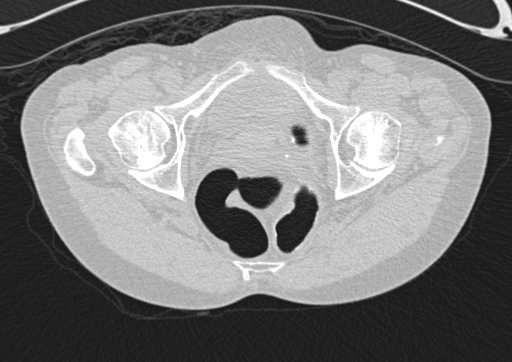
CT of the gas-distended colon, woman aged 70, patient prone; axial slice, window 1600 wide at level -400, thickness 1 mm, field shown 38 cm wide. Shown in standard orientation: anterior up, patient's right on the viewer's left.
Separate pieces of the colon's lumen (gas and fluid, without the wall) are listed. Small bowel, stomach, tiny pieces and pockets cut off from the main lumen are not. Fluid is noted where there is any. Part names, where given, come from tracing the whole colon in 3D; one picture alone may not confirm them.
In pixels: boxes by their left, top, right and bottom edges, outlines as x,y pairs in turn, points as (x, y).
Level: about 12 cm below the iliac crests. The open lumen of the colon shows in 3 places.
1. Rectum near the sigmoid colon, near the midline: outline (223,169,231,170,237,179,273,178,279,185,276,195,263,207,246,201,237,186,224,199,226,208,244,210,261,225,267,245,264,251,254,256,242,256,233,251,226,240,210,230,198,212,196,196,201,182,211,172); 2.8 cm wide.
2. Sigmoid colon, on the patient's left: outline (303,190,306,194,314,197,317,208,311,226,300,242,290,251,284,251,278,245,276,226,280,220,292,212,296,206,296,197); 2.1 cm wide.
3. Sigmoid colon, on the patient's left: (l=294, t=129, r=305, b=143); 0.6 cm wide.